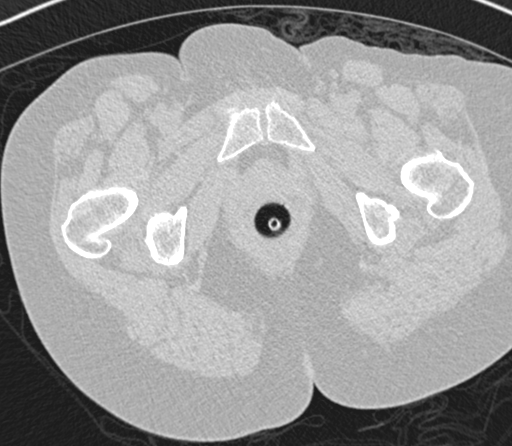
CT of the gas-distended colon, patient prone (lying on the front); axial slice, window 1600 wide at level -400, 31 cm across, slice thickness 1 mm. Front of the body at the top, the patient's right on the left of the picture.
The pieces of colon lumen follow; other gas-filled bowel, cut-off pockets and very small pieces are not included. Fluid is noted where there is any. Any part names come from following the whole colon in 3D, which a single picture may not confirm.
Positions are pixels; a box gives two corners and an outline is an SVG path.
Height: about 15 cm below the iliac crests. The open lumen of the colon shows in one place.
Rectum, near the midline, at outline M268 205L282 206L288 214V223L283 229H281L282 221L274 215L267 220V226L273 235L271 233L265 234L258 230L255 221L259 210L262 207Z: 0.8 cm wide.